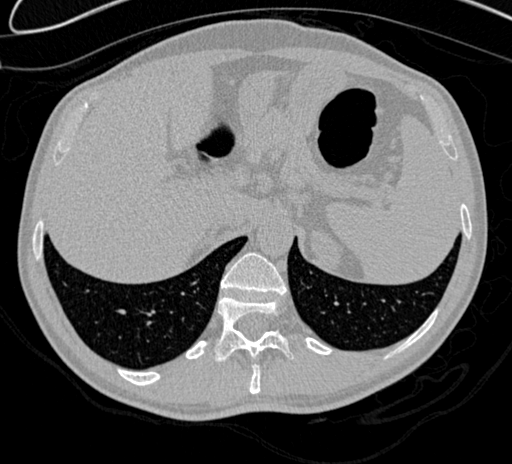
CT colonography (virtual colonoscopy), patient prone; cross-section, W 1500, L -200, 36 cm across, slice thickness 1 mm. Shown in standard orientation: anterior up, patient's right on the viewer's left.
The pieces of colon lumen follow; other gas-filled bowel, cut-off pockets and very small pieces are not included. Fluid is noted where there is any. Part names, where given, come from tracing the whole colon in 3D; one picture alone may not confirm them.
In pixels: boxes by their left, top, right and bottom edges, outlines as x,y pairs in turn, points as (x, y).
Height: about 16 cm above the top of the iliac crests. The open lumen of the colon shows in 2 places.
| Part | Side | Place | Width |
| --- | --- | --- | --- |
| transverse colon near the right colic (hepatic) flexure | near the midline | outline (222,128,230,133,233,139,233,144,226,154,221,156,215,156,209,154,204,150,198,149,197,144,200,144,202,141,211,136,212,133,218,129,221,130) | 1.7 cm |
| left colic (splenic) flexure | on the patient's left | (l=318, t=89, r=375, b=167) | 3.5 cm |